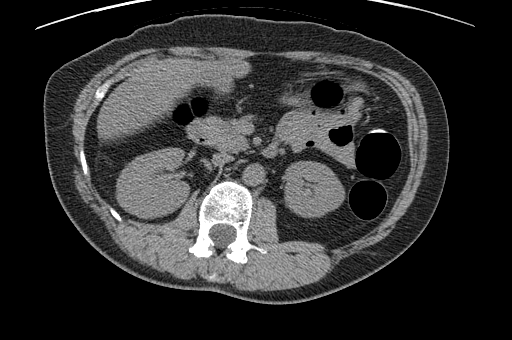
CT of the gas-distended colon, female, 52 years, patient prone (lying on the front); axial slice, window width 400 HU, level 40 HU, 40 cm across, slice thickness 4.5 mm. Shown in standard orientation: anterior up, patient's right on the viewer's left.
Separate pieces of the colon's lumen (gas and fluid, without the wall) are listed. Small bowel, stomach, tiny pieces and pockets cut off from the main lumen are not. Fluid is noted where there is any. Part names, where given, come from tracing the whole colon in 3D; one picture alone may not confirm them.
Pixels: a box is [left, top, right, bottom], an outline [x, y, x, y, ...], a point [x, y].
The slice lies about 9 cm above the iliac crests. Colon lumen: 3 pieces.
1. Transverse colon, on the patient's left: [315, 85, 336, 103]; 1.4 cm wide.
2. Descending colon, on the patient's left: [350, 182, 385, 217]; 2.6 cm wide.
3. Transverse colon, on the patient's left: [357, 134, 399, 177]; 3.2 cm wide; gas-filled; some tagged residue lies along the wall.